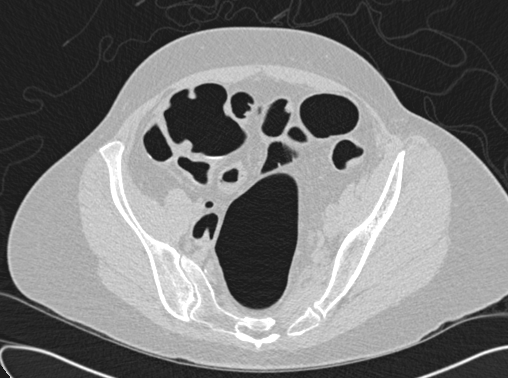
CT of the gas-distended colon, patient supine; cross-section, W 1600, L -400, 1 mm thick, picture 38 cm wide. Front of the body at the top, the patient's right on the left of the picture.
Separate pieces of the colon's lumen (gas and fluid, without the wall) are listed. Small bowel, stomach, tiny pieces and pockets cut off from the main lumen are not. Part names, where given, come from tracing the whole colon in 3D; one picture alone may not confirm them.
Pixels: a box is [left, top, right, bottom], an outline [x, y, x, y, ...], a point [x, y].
Level: about 8 cm below the top of the iliac crests. 6 separate pieces of colon lumen.
1. Cecum near the ascending colon, on the patient's right: outline [154, 126, 156, 126, 160, 131, 171, 153, 170, 156, 163, 160, 158, 160, 154, 158, 147, 151, 144, 143, 144, 136]; 1.6 cm wide; gas only.
2. Cecum, on the patient's right: outline [203, 84, 216, 84, 224, 89, 226, 98, 222, 111, 244, 134, 243, 141, 236, 148, 216, 160, 208, 158, 202, 151, 193, 151, 193, 143, 187, 138, 179, 142, 173, 140, 164, 115, 175, 94, 187, 90, 186, 96, 193, 100, 197, 97, 195, 88]; 3.4 cm wide; under 5% fluid, tagged (370 HU), up to 4 mm deep, fluid at [208, 156, 221, 160].
3. Sigmoid colon near the rectum, near the midline: [215, 174, 297, 308]; 5.7 cm wide; gas-filled, no fluid.
4. Sigmoid colon, on the patient's left: [288, 127, 305, 141]; 0.8 cm wide; gas-filled, no fluid.
5. Sigmoid colon, on the patient's left: [300, 94, 357, 137]; 3.0 cm wide; gas-filled, no fluid.
6. Sigmoid-descending junction, on the patient's left: outline [344, 140, 351, 142, 356, 148, 361, 149, 362, 152, 359, 155, 347, 159, 344, 162, 344, 166, 338, 168, 334, 163, 333, 153, 337, 144]; 1.4 cm wide; no fluid.